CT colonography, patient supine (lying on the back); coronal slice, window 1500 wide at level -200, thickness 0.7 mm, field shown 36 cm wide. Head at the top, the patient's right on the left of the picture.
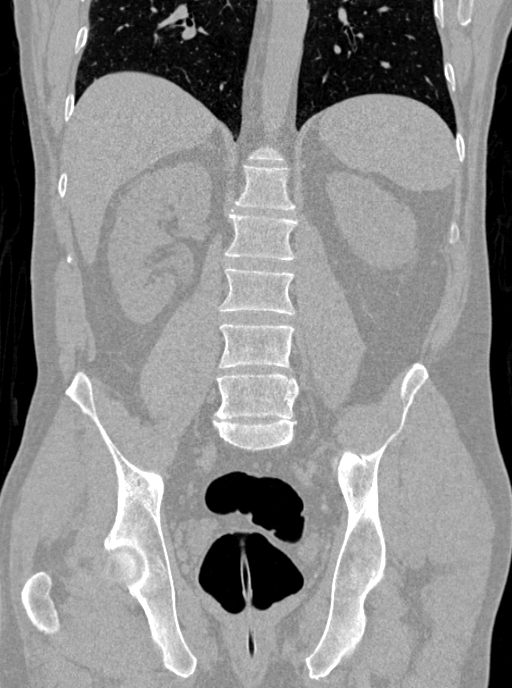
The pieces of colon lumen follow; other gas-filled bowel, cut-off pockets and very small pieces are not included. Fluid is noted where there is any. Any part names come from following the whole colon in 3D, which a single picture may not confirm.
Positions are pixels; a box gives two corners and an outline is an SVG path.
2 separate pieces of colon lumen.
Rectum, near the midline, at outline M228 534L263 536L301 574V587L267 608H257L253 604L243 536L238 545L244 605L238 612L226 610L204 589L199 574L211 546Z: 3.2 cm wide. Sigmoid colon near the rectum, across the midline, at outline M232 472H242L258 479H279L294 490L302 503L299 516L303 518L296 541H287L275 535L276 529L256 524L251 511L241 512L237 508L221 513L209 508L206 503L208 487L214 480Z: 3.4 cm wide.